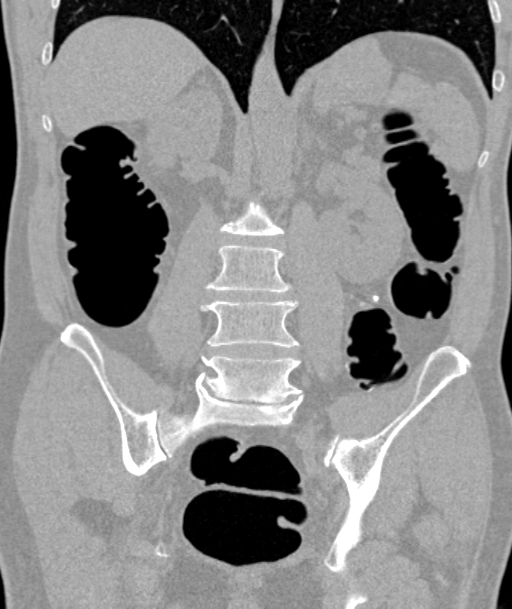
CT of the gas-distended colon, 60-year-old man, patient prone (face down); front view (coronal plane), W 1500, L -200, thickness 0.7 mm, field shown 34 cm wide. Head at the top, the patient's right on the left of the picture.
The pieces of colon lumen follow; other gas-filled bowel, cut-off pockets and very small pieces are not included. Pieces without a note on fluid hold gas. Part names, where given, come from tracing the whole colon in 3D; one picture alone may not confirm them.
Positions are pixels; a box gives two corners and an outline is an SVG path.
8 separate pieces of colon lumen.
1. Stretch from the hepatic flexure to the upper cecum or lowest ascending colon, on the patient's right: x1=62 y1=126 x2=167 y2=326; 5.4 cm wide.
2. Rectum, across the midline: x1=183 y1=491 x2=305 y2=564; 4.6 cm wide.
3. Rectum near the sigmoid colon, near the midline: outline M223 437L237 442L236 450L228 456L231 463L240 459L252 446H269L279 451L298 474V493L241 487L225 482L206 483L205 479L196 476L191 462L197 446Z; 2.9 cm wide.
4. Descending colon near the sigmoid colon, on the patient's left: x1=348 y1=308 x2=406 y2=383; 2.4 cm wide.
5. Descending colon, on the patient's left: x1=384 y1=114 x2=410 y2=128; 0.9 cm wide.
6. Descending colon, on the patient's left: outline M412 143L424 144L426 154L441 164L444 169L441 177L447 179L444 187L449 196L458 197L460 204L461 212L452 217L457 222V237L450 256L444 260L426 259L420 253L396 188L388 177V170L400 161L387 162L386 153Z; 3.3 cm wide.
7. Descending colon, on the patient's left: x1=387 y1=131 x2=414 y2=142; 0.7 cm wide.
8. Descending colon, on the patient's left: x1=392 y1=263 x2=451 y2=318; 2.6 cm wide.